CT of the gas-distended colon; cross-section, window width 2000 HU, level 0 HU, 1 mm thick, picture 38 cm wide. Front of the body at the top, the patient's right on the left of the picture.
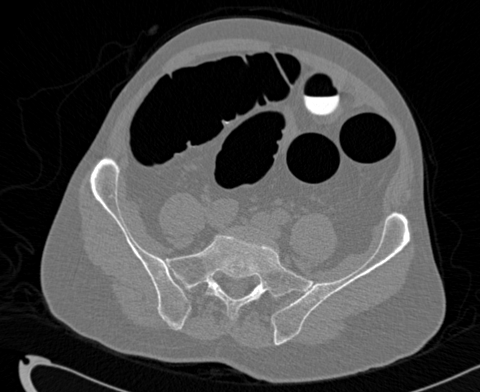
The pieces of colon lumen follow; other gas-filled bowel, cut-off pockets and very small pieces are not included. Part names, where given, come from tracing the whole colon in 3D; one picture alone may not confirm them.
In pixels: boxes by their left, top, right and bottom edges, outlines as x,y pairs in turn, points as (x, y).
Patient supine (lying on the back): fluid settles along the posterior wall.
Height: about 4 cm below the top of the iliac crests. 6 separate pieces of colon lumen.
1. Loop of colon, on the patient's right: outline (261,53,271,56,288,86,283,98,270,100,263,93,264,104,257,99,244,113,236,112,228,120,222,118,222,128,216,135,198,144,188,139,184,149,163,162,148,165,135,157,130,143,133,118,163,76,171,79,176,70,234,56,247,65,246,55); 5.2 cm wide; no fluid.
2. Loop of colon, near the midline: (l=215, t=112, r=284, b=187); 4.0 cm wide; filled with gas.
3. Loop of colon, on the patient's left: outline (277,53,290,55,297,60,299,64,299,73,292,83,290,82,277,58); 1.3 cm wide; filled with gas.
4. Loop of colon, on the patient's left: (l=287, t=133, r=339, b=182); 3.8 cm wide; filled with gas.
5. Loop of colon, on the patient's left: (l=304, t=74, r=338, b=115); 2.5 cm wide; 50% of it is fluid, tagged bright, near 1040 HU, up to 18 mm deep, fluid at (l=304, t=93, r=338, b=115).
6. Loop of colon, on the patient's left: (l=340, t=113, r=395, b=162); 3.8 cm wide; gas only.